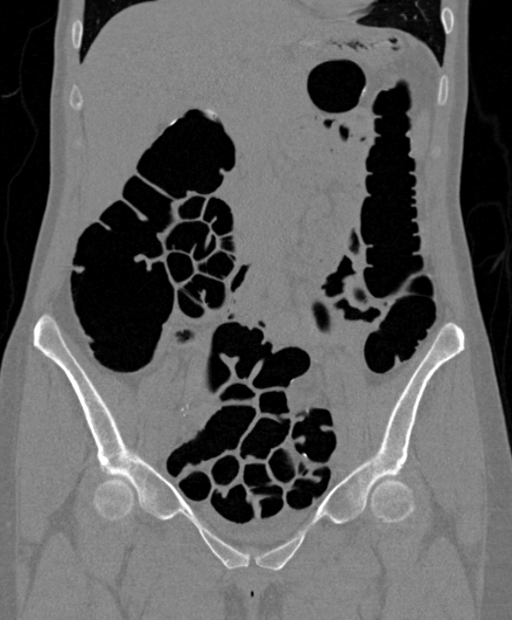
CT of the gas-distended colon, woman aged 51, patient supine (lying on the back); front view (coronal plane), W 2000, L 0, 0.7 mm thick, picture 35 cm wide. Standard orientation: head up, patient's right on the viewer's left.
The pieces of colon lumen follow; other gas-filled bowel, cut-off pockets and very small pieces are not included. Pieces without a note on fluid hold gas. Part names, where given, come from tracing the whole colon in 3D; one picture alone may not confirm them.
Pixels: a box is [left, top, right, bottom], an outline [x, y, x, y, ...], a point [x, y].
The open lumen of the colon shows in 7 places.
1. Ascending colon near the cecum, on the patient's right: [71, 177, 173, 371]; 5.9 cm wide.
2. Right colic (hepatic) flexure running into the ascending colon, on the patient's right: outline [190, 110, 198, 110, 222, 126, 233, 145, 234, 162, 229, 170, 218, 168, 222, 179, 213, 191, 188, 189, 185, 196, 177, 198, 142, 176, 137, 166, 165, 130]; 4.5 cm wide; gas, with bright residue at its wall.
3. Sigmoid colon, across the midline: outline [227, 323, 246, 326, 250, 331, 261, 331, 260, 344, 269, 343, 272, 354, 288, 347, 304, 351, 309, 359, 307, 369, 291, 378, 286, 386, 257, 387, 253, 381, 262, 369, 263, 357, 252, 366, 247, 377, 241, 378, 236, 371, 240, 357, 220, 351, 218, 357, 229, 375, 213, 390, 209, 373, 213, 336, 220, 325]; 2.2 cm wide.
4. Sigmoid colon, on the patient's left: outline [312, 409, 325, 409, 330, 415, 331, 425, 320, 424, 318, 427, 322, 432, 332, 432, 334, 435, 334, 447, 325, 461, 310, 459, 305, 452, 300, 453, 298, 451, 295, 446, 297, 443, 301, 446, 304, 445, 306, 441, 304, 434, 300, 434, 295, 438, 292, 437, 296, 423, 303, 421]; 1.9 cm wide.
5. Descending colon running into the left colic (splenic) flexure, on the patient's left: [308, 61, 364, 111]; 3.5 cm wide.
6. Left colic (splenic) flexure running into the transverse colon, on the patient's left: [361, 83, 422, 296]; 3.4 cm wide.
7. Sigmoid-descending junction, on the patient's left: outline [421, 276, 431, 284, 429, 297, 434, 305, 434, 320, 425, 329, 425, 336, 416, 340, 417, 344, 408, 358, 401, 360, 395, 353, 389, 369, 383, 372, 372, 370, 365, 357, 368, 337, 381, 329, 381, 323, 399, 299, 419, 294, 410, 289, 415, 278]; 2.8 cm wide.